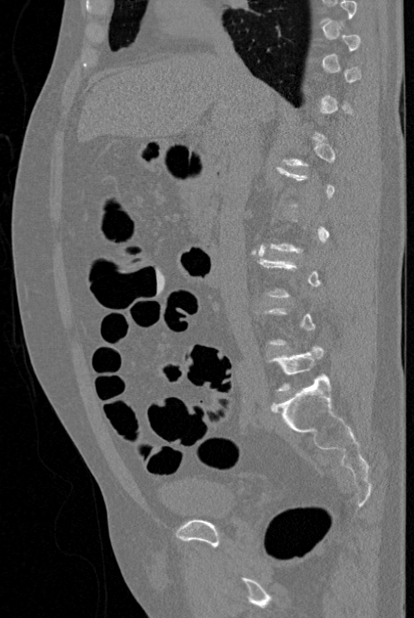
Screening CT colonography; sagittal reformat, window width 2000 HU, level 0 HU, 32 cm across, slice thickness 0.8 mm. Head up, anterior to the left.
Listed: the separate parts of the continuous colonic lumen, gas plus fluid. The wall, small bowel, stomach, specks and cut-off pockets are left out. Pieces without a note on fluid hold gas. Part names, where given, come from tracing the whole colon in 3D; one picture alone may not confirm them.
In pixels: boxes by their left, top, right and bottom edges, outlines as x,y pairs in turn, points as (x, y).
The fluid lies against the posterior wall of the bowel, so the patient is supine.
The plane lies 3 cm right of the midline. The open lumen of the colon shows in 7 places.
1. Transverse colon: (l=90, t=261, r=163, b=308); 2.8 cm wide; 5% of it is fluid, tagged bright, near 480 HU, up to 8 mm deep, fluid at (l=154, t=268, r=163, b=294).
2. Transverse colon: (l=102, t=202, r=132, b=241); 2.1 cm wide.
3. Sigmoid colon: outline (168,398,180,400,190,415,197,413,195,407,201,410,200,419,206,427,205,431,192,444,183,444,179,437,173,440,165,439,151,426,149,408,152,405,164,407); 2.7 cm wide.
4. Transverse colon near the right colic (hepatic) flexure: (l=166, t=145, r=200, b=177); 1.7 cm wide.
5. Sigmoid colon: (l=188, t=345, r=230, b=391); 2.2 cm wide.
6. Sigmoid colon near the rectum: (l=198, t=438, r=237, b=468); 2.3 cm wide.
7. Rectum: (l=265, t=509, r=330, b=559); 3.6 cm wide.